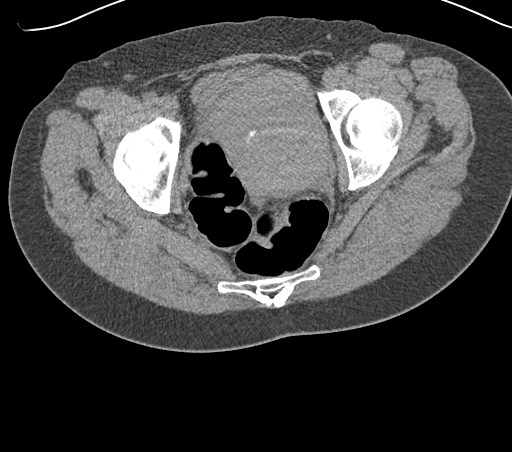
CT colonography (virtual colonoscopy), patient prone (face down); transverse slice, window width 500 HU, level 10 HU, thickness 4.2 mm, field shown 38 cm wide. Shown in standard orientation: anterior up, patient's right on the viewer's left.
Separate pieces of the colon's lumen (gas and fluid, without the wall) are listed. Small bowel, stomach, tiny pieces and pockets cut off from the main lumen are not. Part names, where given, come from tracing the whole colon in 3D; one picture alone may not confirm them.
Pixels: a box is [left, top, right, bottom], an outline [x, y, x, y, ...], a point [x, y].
Level: about 13 cm below the iliac crests. The open lumen of the colon shows in 2 places.
Sigmoid colon, on the patient's right, at outline [202, 145, 205, 149, 213, 146, 220, 149, 231, 170, 228, 177, 236, 179, 242, 190, 240, 201, 226, 203, 222, 207, 225, 214, 240, 211, 249, 220, 249, 231, 238, 242, 216, 244, 199, 228, 190, 209, 194, 199, 222, 200, 228, 195, 222, 190, 201, 193, 195, 190, 192, 184, 194, 180, 205, 180, 211, 175, 206, 167, 194, 172, 195, 152]: 2.3 cm wide, gas only. Rectosigmoid region at outline [312, 201, 321, 203, 326, 209, 326, 223, 313, 248, 296, 267, 285, 266, 279, 273, 268, 274, 249, 272, 238, 265, 237, 254, 249, 245, 276, 252, 278, 250, 273, 239, 283, 228, 292, 228, 290, 218, 295, 205]: 2.6 cm wide, no fluid.